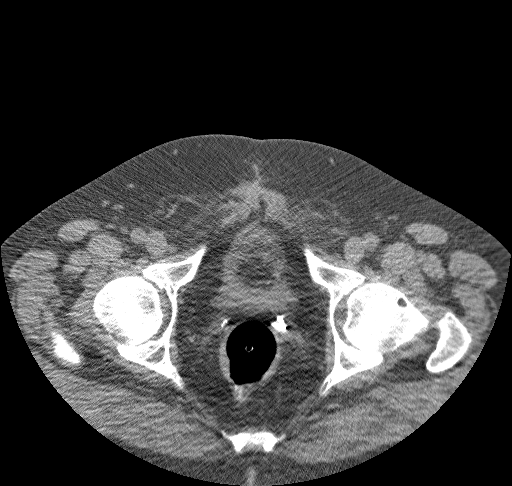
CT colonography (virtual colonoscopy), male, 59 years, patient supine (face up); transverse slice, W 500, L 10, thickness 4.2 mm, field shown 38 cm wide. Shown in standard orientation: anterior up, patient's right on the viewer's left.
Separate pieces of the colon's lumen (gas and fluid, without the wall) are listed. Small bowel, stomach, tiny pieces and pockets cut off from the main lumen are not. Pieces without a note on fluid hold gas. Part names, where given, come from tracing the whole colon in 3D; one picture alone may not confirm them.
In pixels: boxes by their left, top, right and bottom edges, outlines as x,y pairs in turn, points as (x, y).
Height: about 16 cm below the top of the iliac crests. The open lumen of the colon shows in one place.
1. Colon, near the midline: (l=228, t=324, r=274, b=381); 3.3 cm wide.